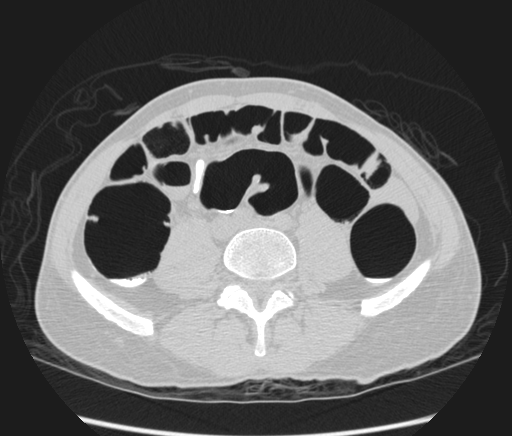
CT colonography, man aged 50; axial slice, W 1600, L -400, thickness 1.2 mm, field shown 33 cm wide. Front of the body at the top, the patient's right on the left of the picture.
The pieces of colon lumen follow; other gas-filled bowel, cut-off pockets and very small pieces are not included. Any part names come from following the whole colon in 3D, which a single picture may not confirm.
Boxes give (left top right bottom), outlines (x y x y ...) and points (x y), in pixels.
Patient supine: fluid settles along the back wall.
Height: about 1 cm below the iliac crests. 3 separate pieces of colon lumen.
Ascending colon, on the patient's right, at (85 183 169 285): 4.6 cm wide, fluid fills about 5%, tagged bright, near 910 HU, up to 9 mm deep, fluid at (110 272 146 285). Sigmoid colon, near the midline, at (200 149 297 214): 2.8 cm wide, gas, with bright residue at its wall. Sigmoid-descending junction, on the patient's left, at (351 204 415 282): 4.1 cm wide, a little fluid, contrast-tagged, about 670 HU, up to 4 mm deep, fluid at (366 277 389 282).
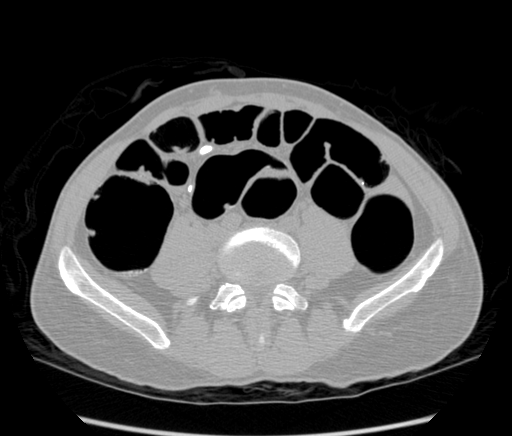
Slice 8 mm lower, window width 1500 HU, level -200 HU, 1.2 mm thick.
4 separate pieces of colon lumen.
Ascending colon, on the patient's right, at (85 176 172 270): 4.8 cm wide, gas-filled, no fluid. Sigmoid colon, near the midline, at outline (246 150 260 151 284 167 275 167 269 163 264 165 247 179 234 203 225 202 222 205 223 211 220 214 212 218 198 214 192 201 200 168 213 156 234 156): 3.0 cm wide, filled with gas. Sigmoid colon, near the midline, at (242 179 295 218): 2.6 cm wide, filled with gas. Sigmoid-descending junction, on the patient's left, at (352 195 412 272): 3.9 cm wide, gas only.
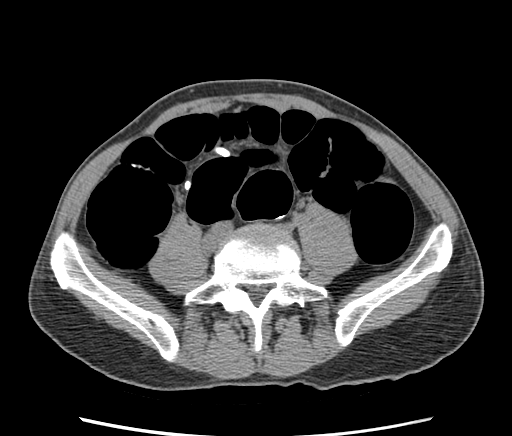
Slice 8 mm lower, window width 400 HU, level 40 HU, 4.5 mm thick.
5 separate pieces of colon lumen.
Ascending colon, on the patient's right, at (88 167 171 265): 4.1 cm wide, gas only. Sigmoid colon, on the patient's right, at (187 159 244 222): 2.7 cm wide, gas-filled, no fluid. Sigmoid colon, near the midline, at (238 172 291 218): 3.0 cm wide, gas-filled, no fluid. Sigmoid colon, on the patient's left, at (334 156 352 172): 0.6 cm wide, no fluid. Sigmoid-descending junction, on the patient's left, at (352 184 412 262): 3.9 cm wide, gas only.